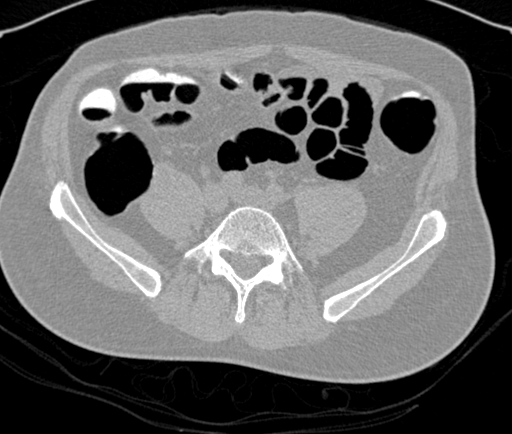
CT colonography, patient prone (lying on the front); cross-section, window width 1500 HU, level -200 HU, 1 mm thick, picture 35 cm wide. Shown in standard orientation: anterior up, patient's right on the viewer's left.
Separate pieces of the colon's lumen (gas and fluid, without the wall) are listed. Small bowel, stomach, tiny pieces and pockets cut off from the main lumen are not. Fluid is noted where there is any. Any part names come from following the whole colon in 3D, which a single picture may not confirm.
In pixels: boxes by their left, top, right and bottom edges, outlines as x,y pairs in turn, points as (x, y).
The slice lies about 2 cm below the top of the iliac crests. 2 separate pieces of colon lumen.
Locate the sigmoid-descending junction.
On the patient's left, (l=381, t=92, r=434, b=152), 3.4 cm wide, fluid fills about 5%, contrast-tagged, about 440 HU, up to 6 mm deep, fluid at (l=397, t=92, r=426, b=100).
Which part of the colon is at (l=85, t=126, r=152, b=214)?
Cecum, 4.1 cm wide, a little fluid, tagged bright, near 300 HU, up to 6 mm deep, fluid at (l=109, t=126, r=125, b=134).
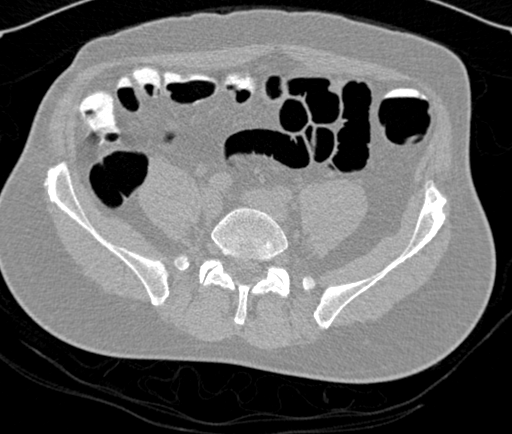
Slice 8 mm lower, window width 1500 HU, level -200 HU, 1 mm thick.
2 separate pieces of colon lumen.
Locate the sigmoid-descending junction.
On the patient's left, (l=379, t=89, r=429, b=143), 3.1 cm wide, 15% of it is fluid, tagged bright, near 600 HU, up to 8 mm deep, fluid at (l=385, t=89, r=425, b=100).
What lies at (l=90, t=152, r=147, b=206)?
Cecum, 2.7 cm wide.
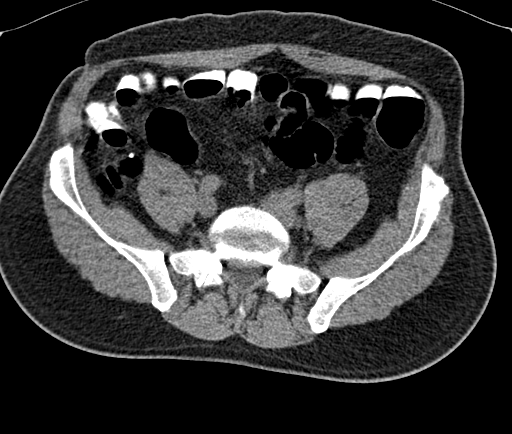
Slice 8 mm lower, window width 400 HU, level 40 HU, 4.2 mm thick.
3 separate pieces of colon lumen.
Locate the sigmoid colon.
On the patient's right, outline (160,109,180,115,195,150,191,160,187,162,179,161,169,152,153,146,150,142,147,123,153,113), 2.5 cm wide; sigmoid colon near the descending colon, on the patient's left, (l=332, t=88, r=346, b=99), 0.8 cm wide, filled with fluid, tagged (540 HU).
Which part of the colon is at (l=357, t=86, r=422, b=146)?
Sigmoid-descending junction, 2.6 cm wide, fluid fills about 25%, tagged (520 HU), up to 11 mm deep, fluid at (l=357, t=86, r=419, b=101).